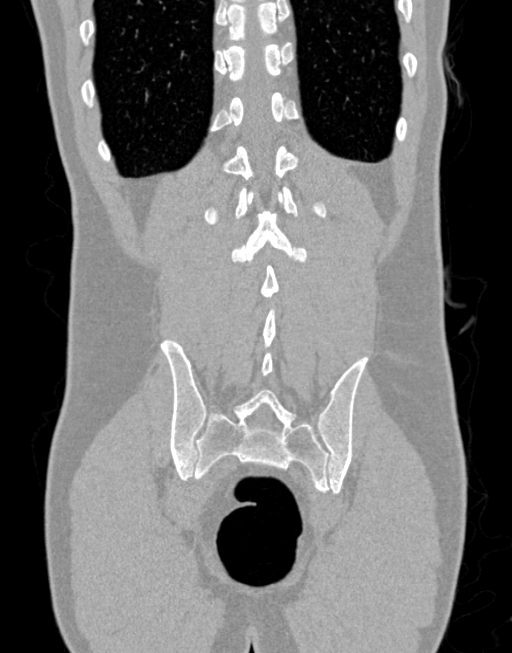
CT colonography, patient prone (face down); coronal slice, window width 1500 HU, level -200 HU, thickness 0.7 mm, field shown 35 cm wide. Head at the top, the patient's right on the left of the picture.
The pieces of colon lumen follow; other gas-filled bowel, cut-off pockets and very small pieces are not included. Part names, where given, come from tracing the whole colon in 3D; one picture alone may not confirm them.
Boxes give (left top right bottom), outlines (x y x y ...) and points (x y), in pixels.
Colon lumen: one piece.
1. Rectum near the sigmoid colon, near the midline: (217 477 301 585); 5.2 cm wide; filled with gas.